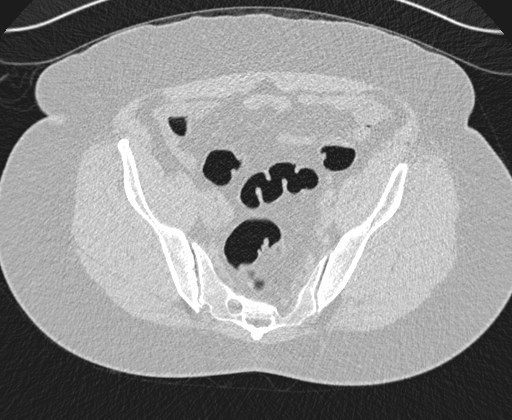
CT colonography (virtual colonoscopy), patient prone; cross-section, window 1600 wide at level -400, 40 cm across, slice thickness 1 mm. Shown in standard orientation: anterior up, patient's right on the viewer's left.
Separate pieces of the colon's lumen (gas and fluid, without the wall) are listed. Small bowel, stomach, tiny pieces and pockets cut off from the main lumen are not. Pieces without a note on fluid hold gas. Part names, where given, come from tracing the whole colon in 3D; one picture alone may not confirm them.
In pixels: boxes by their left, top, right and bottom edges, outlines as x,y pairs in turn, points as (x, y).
The slice lies about 7 cm below the top of the iliac crests. 4 separate pieces of colon lumen.
1. Sigmoid colon, on the patient's right: (l=203, t=151, r=239, b=184); 2.0 cm wide.
2. Sigmoid colon, near the midline: outline (245,221,270,222,278,229,279,238,269,245,269,237,265,236,260,247,256,250,256,257,251,262,240,262,235,267,225,254,225,245,233,231); 2.4 cm wide.
3. Sigmoid colon, near the midline: outline (279,163,294,165,293,172,295,174,305,168,312,170,317,177,316,184,313,187,308,188,306,186,292,192,287,187,287,179,282,177,280,180,281,193,276,198,265,201,262,190,257,185,254,188,254,194,258,201,257,206,252,207,244,203,241,193,247,181,258,173,262,173,264,178,270,181,272,179,269,170); 1.5 cm wide.
4. Sigmoid colon, on the patient's left: (l=322, t=146, r=354, b=169); 1.7 cm wide.